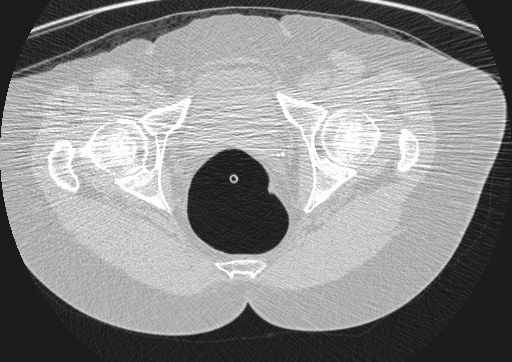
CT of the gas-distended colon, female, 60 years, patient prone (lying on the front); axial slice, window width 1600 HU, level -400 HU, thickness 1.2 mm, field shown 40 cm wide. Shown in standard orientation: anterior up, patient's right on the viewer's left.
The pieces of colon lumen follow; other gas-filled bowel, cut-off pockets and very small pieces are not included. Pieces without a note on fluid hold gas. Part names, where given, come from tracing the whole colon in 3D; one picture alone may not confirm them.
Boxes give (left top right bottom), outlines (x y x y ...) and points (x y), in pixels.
The slice lies about 15 cm below the top of the iliac crests. The open lumen of the colon shows in one place.
1. Rectum, near the midline: (188 150 287 253); 6.5 cm wide.
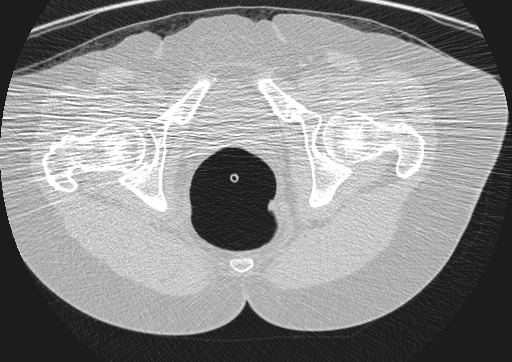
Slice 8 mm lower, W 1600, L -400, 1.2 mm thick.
One piece of colon lumen.
1. Rectum, near the midline: (190 148 275 249); 6.1 cm wide; gas-filled; some tagged residue lies along the wall.
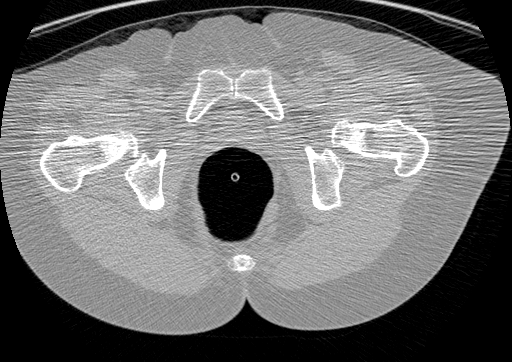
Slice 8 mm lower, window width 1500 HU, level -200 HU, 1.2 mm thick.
Colon lumen: one piece.
1. Rectum, near the midline: (198 148 272 240); 5.6 cm wide; gas, with bright residue at its wall.